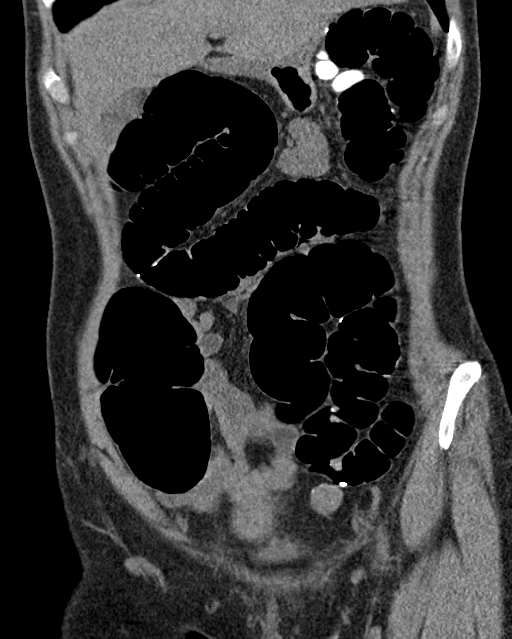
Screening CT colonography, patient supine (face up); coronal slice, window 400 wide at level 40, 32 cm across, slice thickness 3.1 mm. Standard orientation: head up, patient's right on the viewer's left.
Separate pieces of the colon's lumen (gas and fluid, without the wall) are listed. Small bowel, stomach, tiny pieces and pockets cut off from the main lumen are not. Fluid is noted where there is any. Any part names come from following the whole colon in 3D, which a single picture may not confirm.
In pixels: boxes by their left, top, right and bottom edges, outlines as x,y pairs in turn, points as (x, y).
11 separate pieces of colon lumen.
Cecum near the ascending colon, on the patient's right, at (l=96, t=288, r=209, b=491): 5.5 cm wide. Stretch from the transverse colon to the ascending colon, across the midline, at outline (182,73,224,80,260,99,274,121,275,143,266,165,240,192,205,221,185,226,183,240,158,244,162,252,148,269,182,251,193,263,194,246,237,221,242,210,248,213,252,200,280,182,324,181,344,194,356,191,374,200,376,220,331,234,316,222,310,236,297,221,296,230,288,228,293,245,280,249,270,238,272,257,258,250,263,266,243,276,236,272,235,285,218,294,175,294,146,281,124,248,126,227,135,223,131,210,145,210,140,196,151,187,159,194,156,184,168,175,177,182,174,168,185,163,191,170,191,157,204,163,197,148,212,140,223,151,230,147,219,141,231,134,226,124,197,138,174,164,164,161,166,170,151,181,137,169,141,184,133,188,112,176,124,131,135,121,146,125,144,115,155,115,145,109,152,93,162,93,160,84): 4.0 cm wide. Sigmoid colon, on the patient's left, at outline (344,241,362,245,371,256,378,256,385,264,390,283,377,295,373,290,365,303,340,315,332,313,326,296,321,294,327,314,324,320,303,317,292,310,287,312,291,320,321,329,322,351,307,361,318,362,326,375,325,391,319,401,290,419,281,411,295,403,289,398,272,396,254,377,251,347,256,337,249,326,250,301,280,261,301,256,311,267,315,264,310,255,312,250,324,245,334,247): 3.8 cm wide. Sigmoid colon, on the patient's left, at outline (317,415,325,416,330,425,344,426,354,434,347,448,327,459,327,466,333,473,343,475,345,458,349,454,356,459,356,449,362,441,367,441,386,460,385,470,372,479,363,477,353,484,350,481,337,481,328,472,316,468,312,461,304,461,299,456,297,446,304,436,316,439,320,435,318,431,308,430,306,426): 1.8 cm wide. Splenic flexure running into the transverse colon, on the patient's left, at outline (320,54,324,54,326,56,322,59,323,61,332,62,338,73,356,70,359,71,362,77,358,81,350,84,348,87,343,88,342,90,335,90,333,87,333,78,320,77,317,73,317,62,322,60,318,56): 1.1 cm wide, fluid-filled, almost no gas, contrast-tagged, about 1040 HU. Descending colon running into the splenic flexure, on the patient's left, at outline (357,10,361,19,369,11,386,10,388,23,395,14,406,15,412,23,406,36,410,37,416,29,424,34,436,72,423,100,406,104,395,100,390,84,396,78,380,73,374,65,374,61,381,59,378,45,372,51,365,46,366,58,358,65,340,65,332,58,327,49,332,27,338,27,339,20): 2.8 cm wide. Sigmoid colon, on the patient's left, at outline (384,300,392,304,386,324,394,334,396,356,389,371,352,362,354,371,377,376,385,383,378,398,354,395,358,402,375,408,371,421,354,424,339,414,342,408,334,398,335,384,346,380,334,374,327,363,330,338,339,334,359,342,360,337,344,331,340,325,347,316,360,310,385,312,376,305): 2.4 cm wide. Transverse colon, on the patient's left, at (l=340, t=82, r=404, b=171): 2.8 cm wide. Sigmoid colon, on the patient's left, at outline (379,422,382,423,402,440,403,443,397,452,393,454,386,452,382,446,373,438,372,431): 1.2 cm wide. Sigmoid colon, on the patient's left, at outline (398,404,406,407,410,412,411,416,410,429,408,433,405,434,384,416,384,413,388,408,391,406,397,406): 1.3 cm wide. Descending colon near the splenic flexure, on the patient's left, at (l=404, t=106, r=422, b=119): 0.7 cm wide.